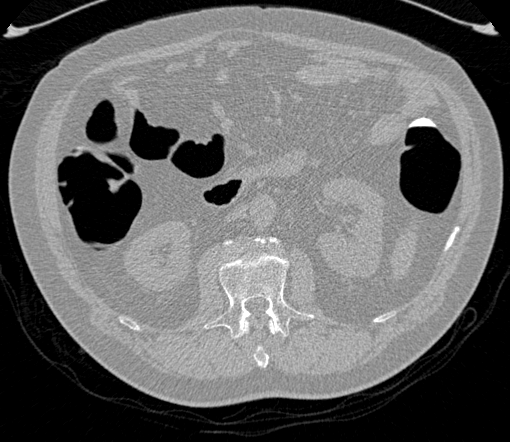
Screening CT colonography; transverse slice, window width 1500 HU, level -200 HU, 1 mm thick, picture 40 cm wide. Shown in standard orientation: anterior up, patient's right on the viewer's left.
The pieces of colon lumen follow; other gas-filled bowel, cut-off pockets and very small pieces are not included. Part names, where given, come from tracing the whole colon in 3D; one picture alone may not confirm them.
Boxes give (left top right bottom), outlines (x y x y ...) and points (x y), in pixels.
Position: prone (lying on the front), as the fluid layers on the front side.
Height: about 8 cm above the top of the iliac crests. The open lumen of the colon shows in 4 places.
Ascending colon near the cecum, on the patient's right, at (58 153 141 243): 4.0 cm wide, no fluid. Transverse colon near the right colic (hepatic) flexure, on the patient's right, at (86 101 116 141): 2.1 cm wide, no fluid. Upper cecum or lowest ascending colon, on the patient's right, at (109 154 132 172): 0.7 cm wide, no fluid. Descending colon, on the patient's left, at (400 118 460 212): 4.5 cm wide, about 5% fluid, tagged bright, near 1000 HU, up to 9 mm deep, fluid at (408 118 435 128).
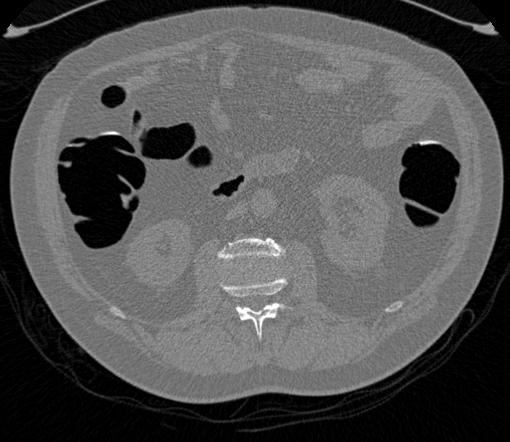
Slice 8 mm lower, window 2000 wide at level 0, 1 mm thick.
3 separate pieces of colon lumen.
Ascending colon near the cecum, on the patient's right, at (58 131 144 247): 4.2 cm wide, a little fluid, tagged bright, near 620 HU, up to 4 mm deep, fluid at (101 131 119 135). Descending colon, on the patient's left, at (400 145 458 212): 3.9 cm wide, gas-filled; some tagged residue lies along the wall. Descending colon, on the patient's left, at outline (406 205 424 211 437 217 437 219 430 224 417 225 412 221 407 213): 1.2 cm wide, gas only.
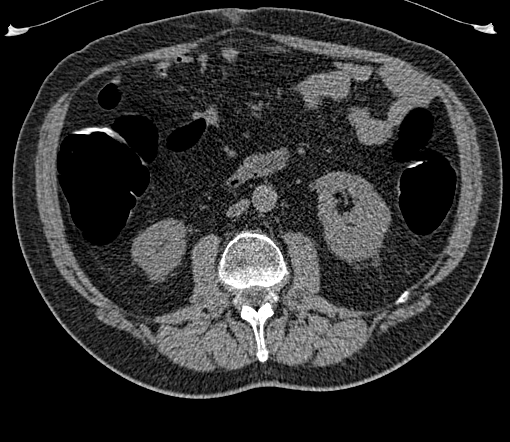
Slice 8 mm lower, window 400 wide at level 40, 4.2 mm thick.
5 separate pieces of colon lumen.
Ascending colon near the cecum, on the patient's right, at (58 128 148 228): 5.0 cm wide, a little fluid, tagged (300 HU), up to 7 mm deep, fluid at (78 128 108 136). Ascending colon, on the patient's right, at (88 234 112 241): 0.6 cm wide, gas only. Cecum near the ascending colon, on the patient's right, at outline (129 117 139 117 152 126 155 137 153 145 154 151 150 156 142 154 135 148 130 140 118 130 118 122 121 119): 2.1 cm wide, filled with gas. Sigmoid colon, on the patient's left, at outline (416 111 422 111 428 116 429 127 427 135 419 144 412 148 409 155 399 155 396 149 403 140 402 128 404 122): 2.0 cm wide, gas-filled, no fluid. Descending colon, on the patient's left, at (400 159 454 233): 3.9 cm wide, no fluid.